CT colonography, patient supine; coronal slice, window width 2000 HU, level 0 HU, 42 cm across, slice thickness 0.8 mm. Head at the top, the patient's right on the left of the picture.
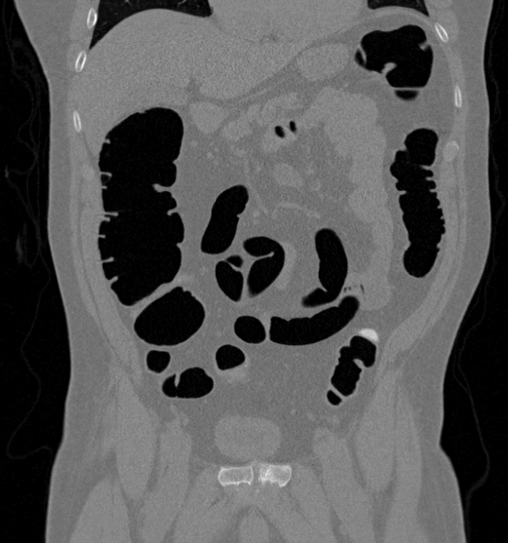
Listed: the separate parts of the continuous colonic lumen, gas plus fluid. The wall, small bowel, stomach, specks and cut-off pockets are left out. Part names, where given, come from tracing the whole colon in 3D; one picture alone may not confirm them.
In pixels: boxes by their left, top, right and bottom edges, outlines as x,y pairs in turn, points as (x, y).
The open lumen of the colon shows in 8 places.
1. Stretch from the right colic (hepatic) flexure to the upper cecum or lowest ascending colon, on the patient's right: (l=99, t=108, r=183, b=304); 5.6 cm wide; gas only.
2. Cecum, on the patient's right: (l=135, t=287, r=203, b=344); 4.0 cm wide; gas-filled, no fluid.
3. Sigmoid colon, near the midline: (l=216, t=345, r=243, b=368); 1.8 cm wide; filled with gas.
4. Sigmoid colon, on the patient's left: (l=328, t=391, r=340, b=404); 0.7 cm wide; no fluid.
5. Sigmoid colon near the descending colon, on the patient's left: outline (354,336,359,336,369,341,375,347,374,356,373,362,369,366,366,366,357,357,351,360,360,370,354,387,346,395,332,383,332,377,340,362,341,349,349,347); 1.9 cm wide; gas-filled; some tagged residue lies along the wall.
6. Splenic flexure, on the patient's left: (l=356, t=25, r=431, b=86); 2.8 cm wide; filled with gas.
7. Descending colon, on the patient's left: outline (420,129,432,131,437,138,432,162,419,167,432,174,424,178,434,183,428,190,435,193,444,231,435,245,438,250,430,268,422,276,415,276,404,263,411,241,400,196,407,191,397,188,399,180,392,174,391,166,397,152,407,150,407,136); 2.9 cm wide; filled with gas.
8. Transverse colon near the splenic flexure, on the patient's left: (l=397, t=91, r=415, b=98); 0.6 cm wide; no fluid.